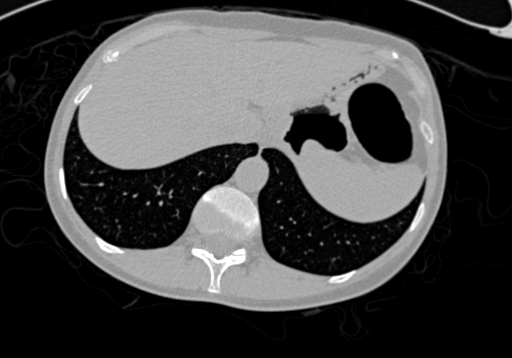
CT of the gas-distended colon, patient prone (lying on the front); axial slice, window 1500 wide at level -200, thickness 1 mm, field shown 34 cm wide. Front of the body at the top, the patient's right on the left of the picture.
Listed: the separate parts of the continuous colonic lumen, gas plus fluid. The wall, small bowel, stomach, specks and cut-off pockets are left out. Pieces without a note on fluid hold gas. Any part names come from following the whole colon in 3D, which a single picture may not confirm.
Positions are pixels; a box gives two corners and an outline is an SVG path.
Level: about 15 cm above the top of the iliac crests. The open lumen of the colon shows in one place.
1. Left colic (splenic) flexure, on the patient's left: x1=349 y1=84 x2=411 y2=161; 3.4 cm wide.